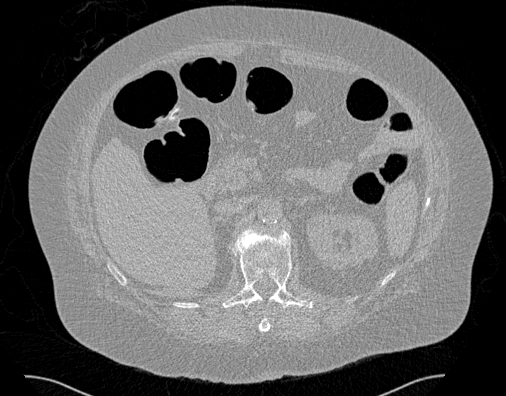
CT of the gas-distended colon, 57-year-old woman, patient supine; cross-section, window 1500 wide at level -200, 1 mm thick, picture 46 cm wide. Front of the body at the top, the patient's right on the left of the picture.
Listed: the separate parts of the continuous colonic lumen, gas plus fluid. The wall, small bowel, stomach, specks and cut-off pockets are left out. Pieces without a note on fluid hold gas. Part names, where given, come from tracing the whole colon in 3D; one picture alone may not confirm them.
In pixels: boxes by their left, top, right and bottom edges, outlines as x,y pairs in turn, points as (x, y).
Height: about 11 cm above the top of the iliac crests. The open lumen of the colon shows in 7 places.
| Part | Side | Place | Width | Content |
| --- | --- | --- | --- | --- |
| transverse colon | on the patient's right | (l=114, t=71, r=176, b=127) | 3.9 cm | gas, with bright residue at its wall |
| transverse colon near the right colic (hepatic) flexure | on the patient's right | (l=144, t=118, r=209, b=181) | 3.8 cm | gas |
| transverse colon | on the patient's right | (l=180, t=58, r=235, b=102) | 3.4 cm | gas |
| transverse colon | near the midline | (l=246, t=67, r=291, b=113) | 3.6 cm | gas |
| transverse colon | on the patient's left | (l=347, t=79, r=387, b=120) | 3.4 cm | gas |
| descending colon | on the patient's left | (l=353, t=173, r=383, b=203) | 2.3 cm | gas |
| descending colon | on the patient's left | outline (394,154,398,154,402,157,405,157,404,159,406,162,403,171,400,172,390,182,387,180,386,181,381,174,380,169,385,167,388,157) | 1.7 cm | gas |